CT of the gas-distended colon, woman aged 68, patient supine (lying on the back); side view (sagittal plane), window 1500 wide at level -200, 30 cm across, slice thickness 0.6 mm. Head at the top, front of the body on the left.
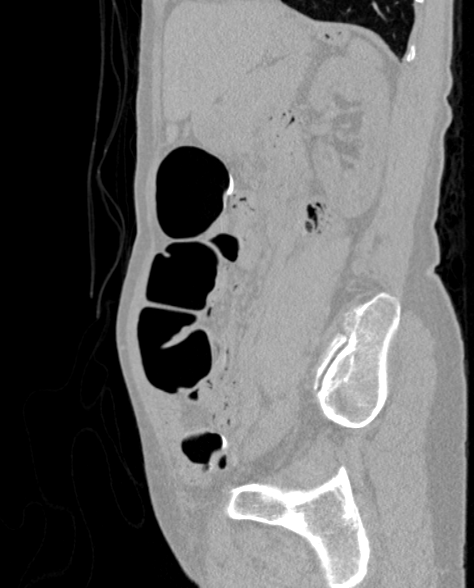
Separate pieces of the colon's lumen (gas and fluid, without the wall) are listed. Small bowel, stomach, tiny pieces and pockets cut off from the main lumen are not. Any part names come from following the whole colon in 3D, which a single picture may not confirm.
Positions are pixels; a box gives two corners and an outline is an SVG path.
The plane lies 5 cm left of the midline. Colon lumen: 4 pieces.
| Part | Place | Width | Content |
| --- | --- | --- | --- |
| transverse colon | x1=138 y1=307 x2=210 y2=392 | 2.6 cm | gas only |
| transverse colon | x1=147 y1=242 x2=216 y2=309 | 3.4 cm | gas-filled, no fluid |
| transverse colon | x1=156 y1=147 x2=232 y2=237 | 4.5 cm | under 5% fluid, tagged bright, near 640 HU, fluid at x1=222 y1=176 x2=232 y2=201 |
| sigmoid colon | outline M207 433L218 434L220 438H224L226 441L225 449L220 446L211 451L206 463L191 460L184 452L182 443L188 441L189 439L198 438Z | 1.5 cm | about 5% fluid, tagged (560 HU), up to 4 mm deep, fluid at x1=221 y1=438 x2=226 y2=449 |